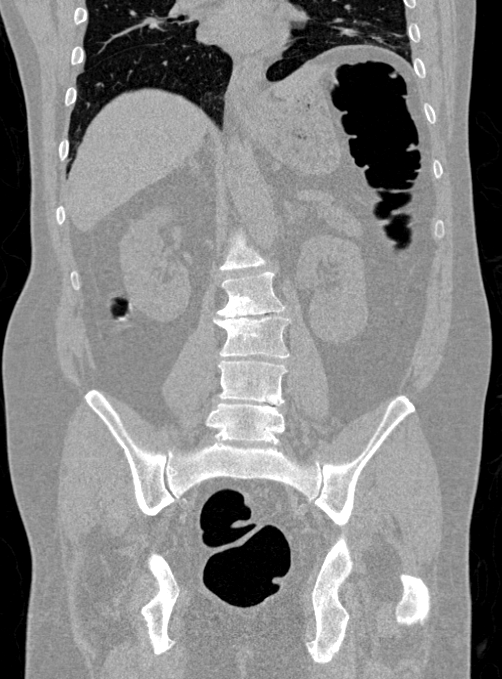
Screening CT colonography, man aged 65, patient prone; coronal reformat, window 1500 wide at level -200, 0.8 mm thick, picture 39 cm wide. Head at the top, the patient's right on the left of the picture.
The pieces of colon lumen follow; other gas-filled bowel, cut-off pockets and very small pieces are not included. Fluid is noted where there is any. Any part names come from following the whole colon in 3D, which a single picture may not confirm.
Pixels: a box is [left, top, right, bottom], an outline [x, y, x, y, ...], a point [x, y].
6 separate pieces of colon lumen.
| Part | Side | Place | Width |
| --- | --- | --- | --- |
| ascending colon | on the patient's right | [113, 299, 126, 314] | 0.7 cm |
| upper rectum or lowest sigmoid colon | near the midline | [201, 490, 254, 546] | 2.6 cm |
| rectum | across the midline | [204, 525, 289, 606] | 4.5 cm |
| descending colon running into the left colic (splenic) flexure | on the patient's left | [332, 61, 419, 188] | 4.6 cm |
| descending colon | on the patient's left | outline [379, 192, 387, 192, 390, 194, 403, 193, 405, 195, 409, 195, 409, 198, 402, 205, 390, 210, 389, 215, 386, 217, 380, 217, 378, 214, 376, 214, 376, 208, 378, 204, 383, 201, 383, 198] | 1.2 cm |
| descending colon | on the patient's left | outline [399, 215, 407, 216, 404, 225, 408, 229, 408, 241, 403, 243, 402, 245, 405, 245, 402, 247, 398, 247, 399, 242, 388, 235, 387, 229, 385, 227, 392, 222, 395, 216] | 1.4 cm |